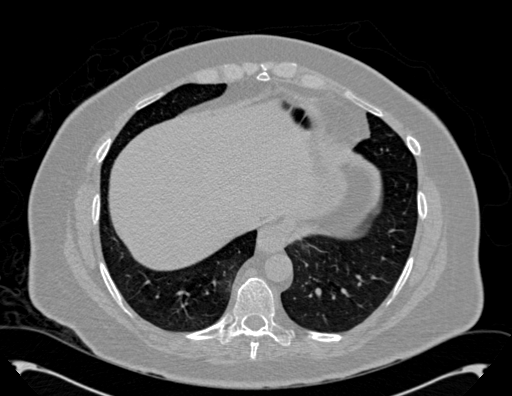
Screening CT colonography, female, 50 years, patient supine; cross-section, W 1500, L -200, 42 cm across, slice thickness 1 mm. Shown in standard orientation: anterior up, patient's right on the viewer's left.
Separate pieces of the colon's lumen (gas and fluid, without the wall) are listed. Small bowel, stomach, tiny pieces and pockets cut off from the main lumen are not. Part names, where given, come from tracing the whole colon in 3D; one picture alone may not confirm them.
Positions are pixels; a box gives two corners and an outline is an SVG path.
Height: about 21 cm above the iliac crests. Colon lumen: one piece.
1. Splenic flexure, on the patient's left: x1=294 y1=109 x2=303 y2=121; 0.7 cm wide; gas only.